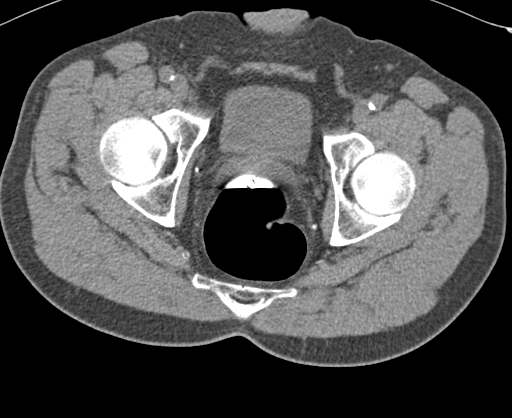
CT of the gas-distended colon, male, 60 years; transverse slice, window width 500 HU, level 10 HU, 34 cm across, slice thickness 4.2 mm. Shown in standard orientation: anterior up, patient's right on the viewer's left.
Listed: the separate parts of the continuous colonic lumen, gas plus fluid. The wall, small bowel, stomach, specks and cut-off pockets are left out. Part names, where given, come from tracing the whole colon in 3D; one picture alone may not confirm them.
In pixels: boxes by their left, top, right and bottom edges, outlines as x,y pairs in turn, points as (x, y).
Position: prone (face down), as the fluid layers on the anterior side.
The slice lies about 13 cm below the top of the iliac crests. The open lumen of the colon shows in one place.
| Part | Side | Place | Width | Content |
| --- | --- | --- | --- | --- |
| rectum | across the midline | (l=205, t=175, r=304, b=279) | 4.0 cm | about 10% fluid, tagged bright, near 750 HU, up to 11 mm deep, fluid at (l=225, t=175, r=274, b=190) |